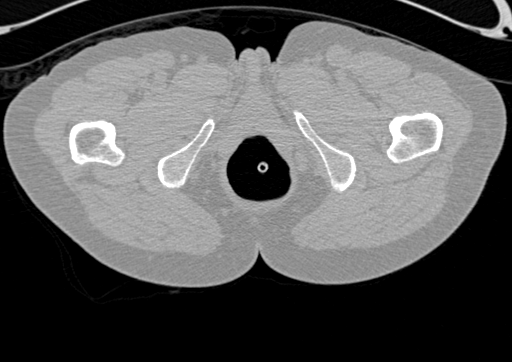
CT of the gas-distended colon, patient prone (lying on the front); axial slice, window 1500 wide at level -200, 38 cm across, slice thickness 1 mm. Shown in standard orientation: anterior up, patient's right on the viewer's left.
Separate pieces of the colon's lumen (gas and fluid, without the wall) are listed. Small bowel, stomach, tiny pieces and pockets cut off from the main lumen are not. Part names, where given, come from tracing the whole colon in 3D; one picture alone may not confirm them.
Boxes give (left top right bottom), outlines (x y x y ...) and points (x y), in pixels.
The slice lies about 18 cm below the iliac crests. Colon lumen: one piece.
1. Rectum, near the midline: (227 136 289 200); 4.1 cm wide; filled with gas.
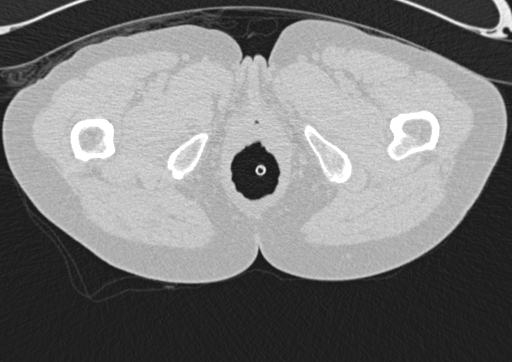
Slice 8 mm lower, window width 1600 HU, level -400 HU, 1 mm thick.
One piece of colon lumen.
1. Rectum, near the midline: (231 142 279 198); 3.4 cm wide; no fluid.
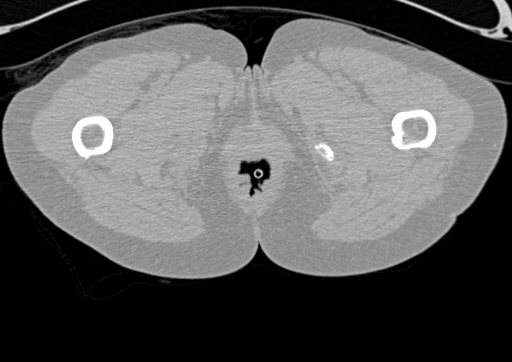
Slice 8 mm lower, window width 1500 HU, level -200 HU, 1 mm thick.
One piece of colon lumen.
1. Rectum, near the midline: outline (261 160 264 160 268 165 268 177 264 178 261 181 261 183 259 180 256 185 257 187 252 188 253 193 251 194 250 192 253 185 251 182 251 175 248 172 240 173 241 164 244 162 248 164 250 164 251 162 257 163); 1.3 cm wide; gas-filled, no fluid.